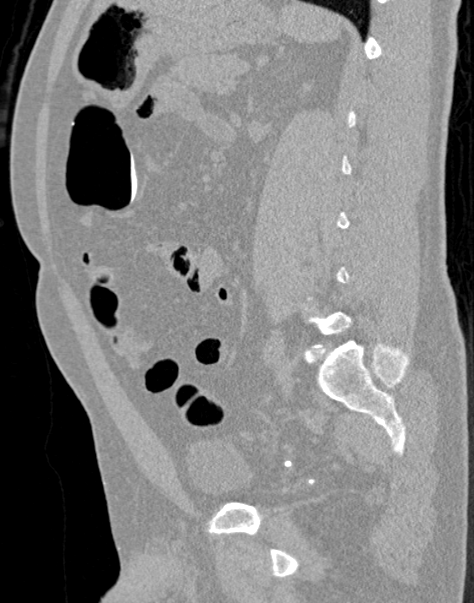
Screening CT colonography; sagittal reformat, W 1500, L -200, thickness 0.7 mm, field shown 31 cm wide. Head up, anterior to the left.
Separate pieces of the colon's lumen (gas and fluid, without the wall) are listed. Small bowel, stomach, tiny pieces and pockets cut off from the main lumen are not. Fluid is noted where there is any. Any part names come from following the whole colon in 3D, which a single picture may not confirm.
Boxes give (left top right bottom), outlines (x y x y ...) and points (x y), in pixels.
Patient supine: fluid settles along the posterior wall.
The plane lies 3 cm left of the midline. Colon lumen: 3 pieces.
1. Transverse colon: (66 107 136 209); 4.4 cm wide; fluid fills about 5%, tagged bright, near 800 HU, up to 5 mm deep, fluid at (130 157 136 201).
2. Sigmoid colon: (177 386 196 406); 0.8 cm wide.
3. Sigmoid colon: (187 397 222 424); 1.6 cm wide.